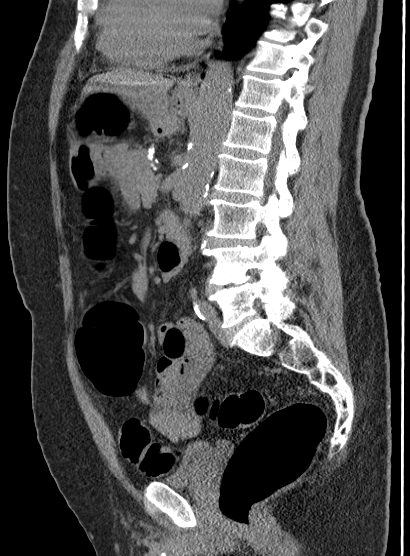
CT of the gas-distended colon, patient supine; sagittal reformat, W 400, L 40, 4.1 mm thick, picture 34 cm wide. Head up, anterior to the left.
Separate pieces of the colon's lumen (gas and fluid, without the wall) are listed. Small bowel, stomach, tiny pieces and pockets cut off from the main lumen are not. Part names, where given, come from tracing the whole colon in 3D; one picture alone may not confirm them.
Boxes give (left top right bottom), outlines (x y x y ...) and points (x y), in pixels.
The plane lies 1 cm left of the midline. The open lumen of the colon shows in 8 places.
Transverse colon at (76 304 142 394): 4.8 cm wide, gas only. Transverse colon near the left colic (splenic) flexure at (80 98 125 131): 2.2 cm wide, no fluid. Transverse colon at (87 192 108 216): 1.6 cm wide, gas only. Transverse colon at (87 227 112 257): 2.0 cm wide, gas only. Sigmoid colon at (121 421 148 458): 1.9 cm wide, gas only. Sigmoid colon at outline (154 445 157 445 158 447 154 456 158 458 163 455 167 455 169 460 168 468 166 470 157 472 155 475 151 473 147 474 147 470 145 468 142 468 143 462 150 449): 1.4 cm wide, filled with gas. Sigmoid colon at outline (250 391 255 391 261 399 262 406 258 415 253 419 248 420 245 420 240 416 236 421 236 424 233 426 221 424 219 419 225 401 231 397 234 397 237 401 241 401 243 399 242 396): 1.8 cm wide, gas only. Rectum at outline (295 405 319 411 324 418 323 433 304 469 269 494 253 500 245 510 245 518 239 520 221 505 223 482 231 460 251 433 273 415): 5.1 cm wide, gas only.